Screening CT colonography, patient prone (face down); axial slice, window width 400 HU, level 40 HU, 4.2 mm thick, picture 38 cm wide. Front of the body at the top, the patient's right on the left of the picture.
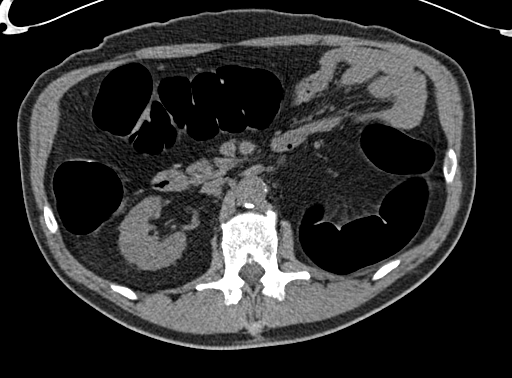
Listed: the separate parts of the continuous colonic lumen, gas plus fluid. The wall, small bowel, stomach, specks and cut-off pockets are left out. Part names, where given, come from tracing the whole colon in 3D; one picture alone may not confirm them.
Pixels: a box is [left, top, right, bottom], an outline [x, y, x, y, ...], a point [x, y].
Level: about 11 cm above the iliac crests. The open lumen of the colon shows in 6 places.
1. Colon, on the patient's right: [55, 162, 120, 232]; 3.5 cm wide; no fluid.
2. Colon, on the patient's right: [93, 64, 150, 134]; 3.4 cm wide; gas-filled, no fluid.
3. Colon, on the patient's right: outline [157, 103, 161, 106, 167, 116, 167, 121, 172, 129, 173, 137, 168, 143, 163, 140, 161, 142, 161, 148, 158, 150, 140, 150, 135, 142, 139, 137, 144, 124, 152, 124, 152, 110]; 1.7 cm wide; gas-filled, no fluid.
4. Colon, near the midline: [160, 67, 280, 137]; 3.1 cm wide; gas-filled, no fluid.
5. Colon, on the patient's left: outline [411, 182, 419, 182, 424, 189, 422, 215, 413, 234, 398, 249, 346, 272, 327, 269, 310, 256, 302, 240, 307, 216, 313, 212, 317, 215, 309, 226, 326, 223, 338, 232, 350, 223, 373, 216, 387, 226, 389, 222, 381, 214, 385, 200]; 3.3 cm wide; gas-filled, no fluid.
6. Colon, on the patient's left: [363, 127, 431, 172]; 2.9 cm wide; gas only.